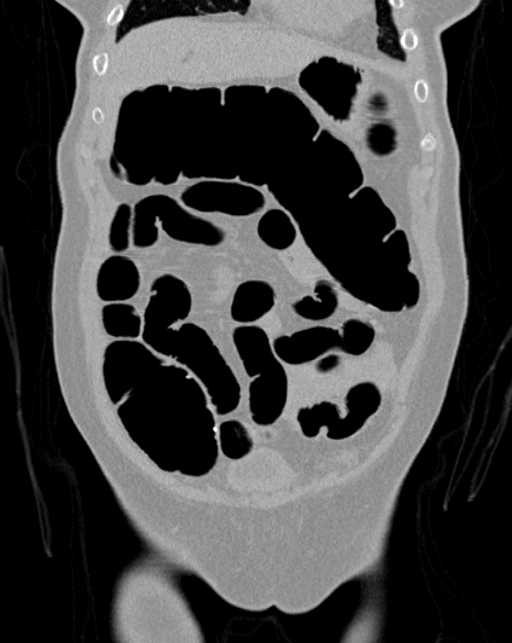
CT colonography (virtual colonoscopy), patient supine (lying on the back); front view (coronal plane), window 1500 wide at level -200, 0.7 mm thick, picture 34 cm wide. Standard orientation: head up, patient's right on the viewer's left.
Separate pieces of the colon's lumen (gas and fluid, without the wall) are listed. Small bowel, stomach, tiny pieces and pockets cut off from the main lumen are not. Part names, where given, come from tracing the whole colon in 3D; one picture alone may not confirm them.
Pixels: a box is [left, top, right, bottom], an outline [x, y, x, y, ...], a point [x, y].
4 separate pieces of colon lumen.
1. Cecum, on the patient's right: outline [116, 341, 142, 344, 160, 360, 161, 366, 184, 370, 184, 377, 192, 378, 200, 388, 213, 421, 216, 445, 214, 462, 206, 472, 197, 475, 163, 469, 131, 437, 118, 412, 130, 397, 131, 389, 118, 400, 112, 400, 104, 375, 107, 348]; 5.3 cm wide; gas only.
2. Transverse colon running into the hepatic flexure, across the midline: outline [152, 86, 166, 86, 168, 92, 217, 88, 222, 106, 233, 86, 294, 95, 317, 123, 311, 140, 325, 131, 352, 153, 362, 179, 347, 196, 370, 187, 392, 214, 394, 226, 381, 242, 403, 232, 406, 269, 418, 285, 414, 304, 382, 310, 343, 287, 266, 183, 247, 182, 238, 174, 188, 177, 181, 169, 173, 182, 153, 175, 137, 184, 116, 159, 115, 172, 111, 158, 123, 100]; 6.1 cm wide; gas-filled, no fluid.
3. Sigmoid colon, on the patient's left: outline [363, 383, 372, 384, 377, 390, 379, 403, 360, 427, 341, 438, 329, 437, 327, 435, 329, 428, 326, 424, 321, 424, 314, 435, 304, 433, 298, 420, 301, 410, 310, 410, 315, 405, 328, 402, 334, 406, 338, 417, 344, 419, 350, 411, 347, 395, 352, 388]; 2.0 cm wide; no fluid.
4. Transverse colon, on the patient's left: [369, 124, 393, 152]; 1.5 cm wide; gas only.